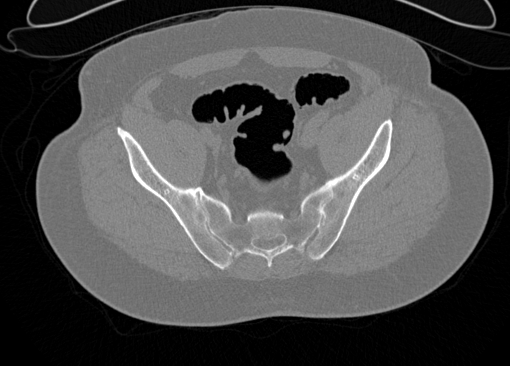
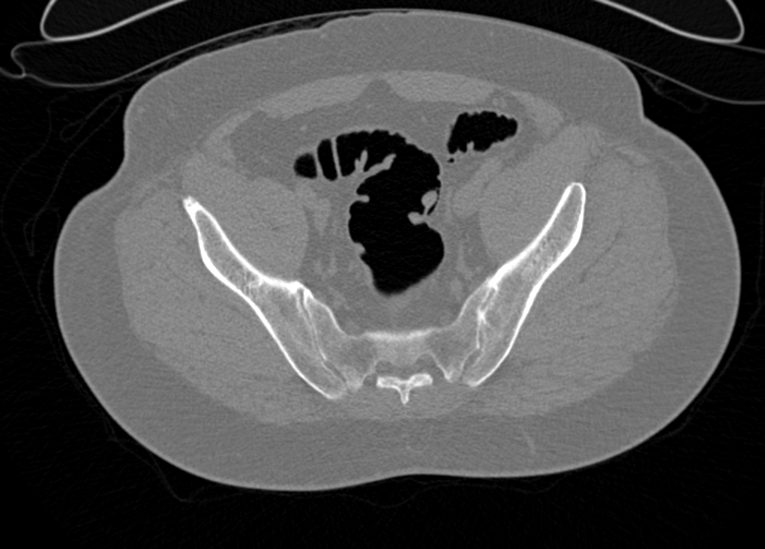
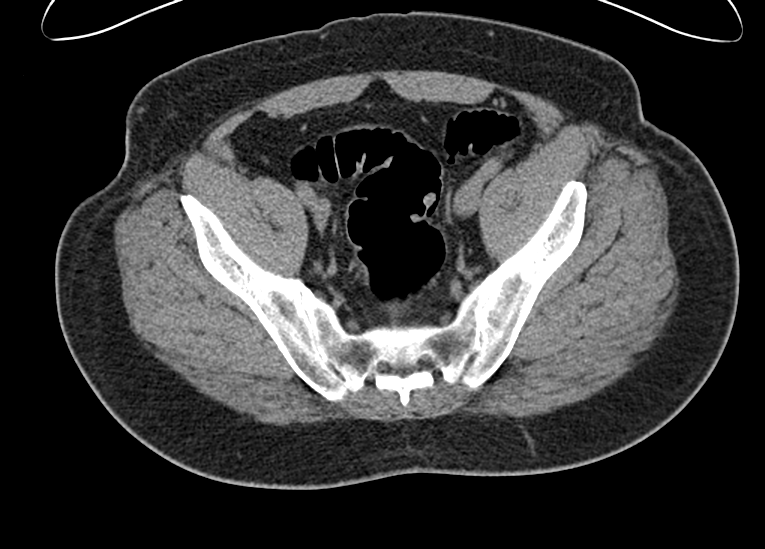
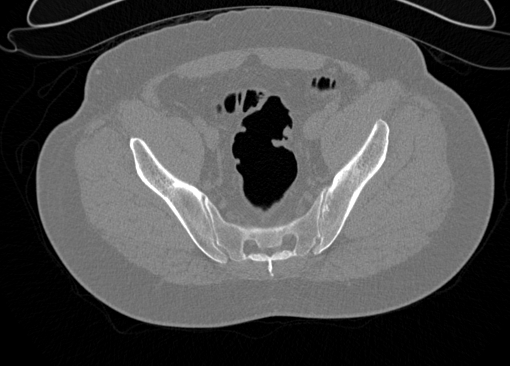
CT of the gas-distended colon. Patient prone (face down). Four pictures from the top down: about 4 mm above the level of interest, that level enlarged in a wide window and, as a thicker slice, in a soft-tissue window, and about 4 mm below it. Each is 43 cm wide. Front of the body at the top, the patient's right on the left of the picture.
Height: about 8 cm below the top of the iliac crests.
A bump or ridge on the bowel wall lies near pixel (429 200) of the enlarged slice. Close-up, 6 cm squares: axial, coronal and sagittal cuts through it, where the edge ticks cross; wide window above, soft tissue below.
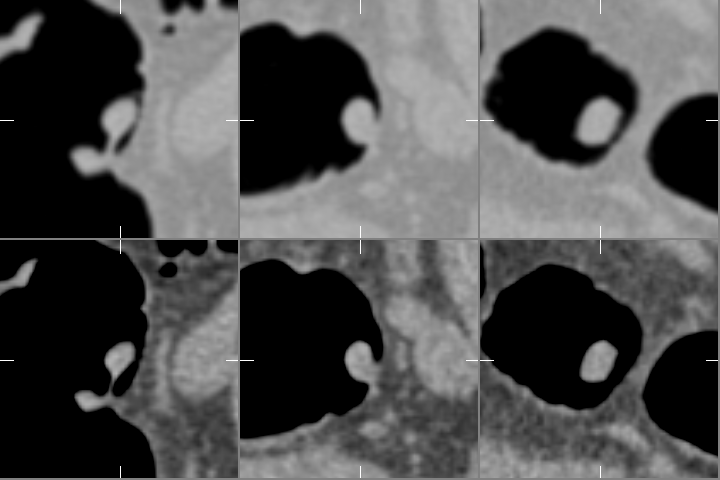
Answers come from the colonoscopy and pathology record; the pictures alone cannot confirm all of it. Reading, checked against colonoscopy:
A polyp; the trial's record marks one at this level. Recorded size 12 mm, rectum.
Pathology: tubulovillous adenoma with dysplasia.
Size from pathology. A polyp of 10 mm or more, or three of 6 to 9 mm, falls in C-RADS (2023) category C3.